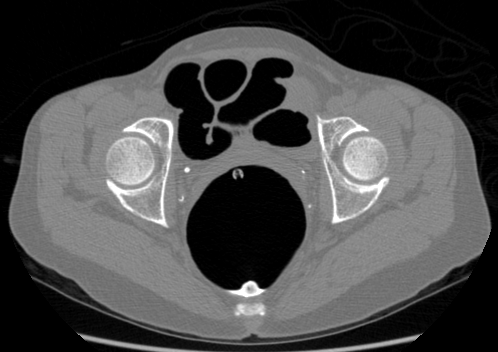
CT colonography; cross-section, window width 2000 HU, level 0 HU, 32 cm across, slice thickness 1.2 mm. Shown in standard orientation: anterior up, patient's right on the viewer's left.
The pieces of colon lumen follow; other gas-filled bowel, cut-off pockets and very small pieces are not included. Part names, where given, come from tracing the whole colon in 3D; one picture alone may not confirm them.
In pixels: boxes by their left, top, right and bottom edges, outlines as x,y pairs in turn, points as (x, y).
The fluid lies against the posterior wall of the bowel, so the patient is supine (lying on the back).
Level: about 12 cm below the iliac crests. One piece of colon lumen.
1. Rectum, across the midline: (l=187, t=166, r=305, b=297); 7.0 cm wide; about 5% fluid, tagged bright, near 970 HU, up to 12 mm deep, fluid at (l=222, t=280, r=266, b=297).